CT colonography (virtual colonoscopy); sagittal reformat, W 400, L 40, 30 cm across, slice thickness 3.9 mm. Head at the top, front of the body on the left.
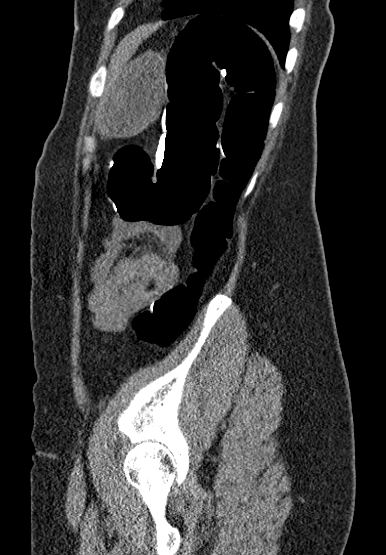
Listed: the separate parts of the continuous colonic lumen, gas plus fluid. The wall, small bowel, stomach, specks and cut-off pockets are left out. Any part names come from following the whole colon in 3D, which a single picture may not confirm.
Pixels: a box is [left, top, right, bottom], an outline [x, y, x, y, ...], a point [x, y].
The fluid lies against the front wall of the bowel, so the patient is prone (lying on the front).
The plane lies 10 cm left of the midline. Colon lumen: 2 pieces.
1. Stretch from the descending colon to the transverse colon: outline [201, 15, 247, 28, 263, 44, 273, 74, 259, 154, 232, 205, 229, 236, 205, 270, 193, 243, 196, 220, 210, 204, 220, 203, 215, 198, 220, 182, 235, 184, 221, 171, 229, 158, 222, 142, 225, 122, 233, 98, 254, 95, 257, 88, 237, 90, 239, 84, 227, 81, 218, 60, 209, 61, 219, 92, 216, 165, 204, 198, 184, 220, 127, 219, 109, 184, 114, 160, 128, 147, 146, 156, 150, 182, 159, 181, 156, 148, 161, 135, 170, 133, 162, 127, 162, 115, 170, 103, 184, 103, 169, 96, 168, 58, 180, 34]; 4.5 cm wide; under 5% fluid, tagged (2380 HU), up to 9 mm deep, fluid at [162, 112, 166, 130] and [155, 134, 166, 167].
2. Junction of the sigmoid and descending colon: outline [194, 284, 197, 291, 193, 310, 189, 320, 180, 331, 162, 341, 150, 341, 138, 335, 134, 323, 140, 315, 145, 312, 154, 315, 155, 303, 166, 294, 178, 288, 189, 289]; 2.8 cm wide; gas only.